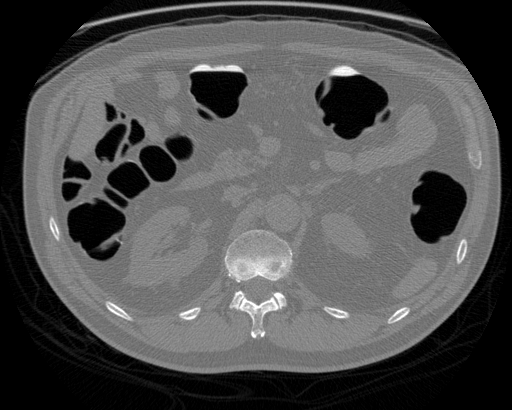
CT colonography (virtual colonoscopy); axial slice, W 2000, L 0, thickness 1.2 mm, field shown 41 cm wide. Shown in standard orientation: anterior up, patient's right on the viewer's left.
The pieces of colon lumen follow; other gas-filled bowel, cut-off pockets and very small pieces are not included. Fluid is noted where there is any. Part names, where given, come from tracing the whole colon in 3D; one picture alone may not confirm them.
Pixels: a box is [left, top, right, bottom], an outline [x, y, x, y, ...], a point [x, y].
Position: prone (face down), as the fluid layers on the anterior side.
Level: about 15 cm above the iliac crests. 8 separate pieces of colon lumen.
Ascending colon near the right colic (hepatic) flexure, on the patient's right, at outline [98, 200, 107, 203, 124, 217, 123, 225, 93, 248, 98, 252, 103, 252, 118, 245, 114, 253, 105, 259, 92, 257, 79, 240, 73, 239, 68, 225, 68, 216, 72, 209, 86, 203, 92, 206]: 3.1 cm wide. Right colic (hepatic) flexure, on the patient's right, at [105, 190, 126, 205]: 0.5 cm wide. Right colic (hepatic) flexure, on the patient's right, at [108, 163, 148, 197]: 2.3 cm wide. Transverse colon near the right colic (hepatic) flexure, on the patient's right, at [140, 146, 175, 180]: 2.1 cm wide. Transverse colon near the right colic (hepatic) flexure, on the patient's right, at [166, 137, 191, 158]: 1.6 cm wide. Transverse colon, on the patient's right, at [191, 65, 246, 117]: 3.4 cm wide, about 15% fluid, contrast-tagged, about 780 HU, up to 7 mm deep, fluid at [192, 65, 241, 73]. Transverse colon, on the patient's left, at outline [340, 66, 348, 66, 374, 82, 387, 97, 386, 104, 374, 114, 373, 122, 350, 138, 339, 135, 334, 130, 334, 122, 324, 122, 326, 114, 320, 105, 336, 78, 331, 71]: 4.0 cm wide, 10% of it is fluid, contrast-tagged, about 850 HU, up to 10 mm deep, fluid at [331, 66, 359, 77]. Descending colon, on the patient's left, at [411, 172, 465, 242]: 3.6 cm wide.
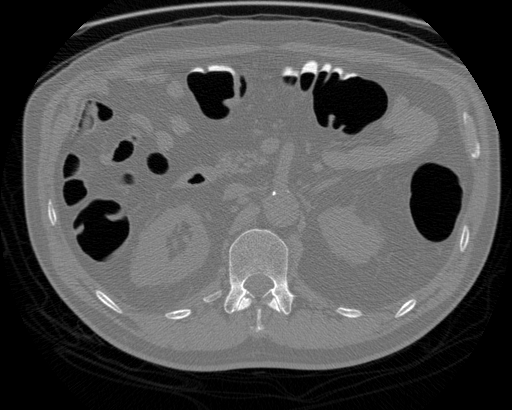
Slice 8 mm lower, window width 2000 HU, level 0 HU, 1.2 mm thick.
5 separate pieces of colon lumen.
Ascending colon near the right colic (hepatic) flexure, on the patient's right, at outline [99, 200, 112, 201, 119, 207, 112, 213, 104, 213, 106, 219, 112, 222, 125, 219, 128, 224, 125, 238, 101, 260, 93, 258, 84, 251, 78, 241, 77, 236, 83, 232, 84, 223, 81, 222, 74, 227, 79, 214, 91, 203]: 2.9 cm wide. Transverse colon near the right colic (hepatic) flexure, on the patient's right, at [148, 154, 167, 173]: 1.3 cm wide. Transverse colon, on the patient's right, at [188, 66, 233, 118]: 2.9 cm wide, 15% of it is fluid, tagged (760 HU), up to 7 mm deep, fluid at [192, 66, 233, 74]. Transverse colon, on the patient's left, at outline [309, 61, 320, 66, 329, 63, 377, 84, 386, 96, 383, 113, 357, 132, 345, 132, 343, 123, 335, 128, 336, 116, 333, 113, 327, 115, 326, 125, 321, 125, 314, 109, 313, 94, 319, 74, 313, 75, 306, 89, 301, 86, 300, 74, 293, 83, 293, 75, 286, 80, 283, 74, 286, 67, 299, 71]: 3.9 cm wide, 15% of it is fluid, contrast-tagged, about 710 HU, fluid at outline [309, 61, 315, 61, 320, 66, 322, 66, 325, 63, 329, 63, 334, 67, 339, 67, 346, 72, 355, 73, 358, 76, 350, 77, 345, 80, 339, 80, 339, 76, 336, 72, 333, 72, 331, 75, 325, 71, 321, 71, 317, 74, 305, 72, 301, 75, 299, 74, 295, 78, 293, 75, 285, 77, 285, 75, 283, 74, 283, 71, 286, 67, 290, 67, 294, 70, 299, 71]. Descending colon, on the patient's left, at [410, 164, 461, 240]: 4.0 cm wide.
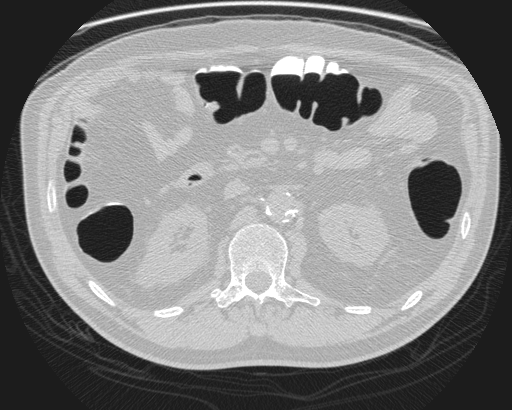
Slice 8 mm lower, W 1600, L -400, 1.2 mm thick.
Colon lumen: 4 pieces.
Ascending colon near the right colic (hepatic) flexure, on the patient's right, at [78, 206, 132, 261]: 3.9 cm wide, gas-filled; some tagged residue lies along the wall. Transverse colon, near the midline, at outline [215, 66, 231, 66, 239, 70, 235, 85, 238, 100, 242, 96, 246, 77, 252, 73, 261, 74, 265, 84, 261, 105, 254, 110, 235, 115, 226, 122, 218, 122, 214, 114, 221, 105, 217, 100, 208, 101, 201, 95, 201, 85, 196, 78, 200, 69]: 2.8 cm wide, fluid fills about 10%, tagged bright, near 520 HU, up to 6 mm deep, fluid at [198, 66, 239, 73]. Transverse colon, on the patient's left, at outline [312, 55, 320, 56, 325, 63, 336, 63, 354, 77, 359, 106, 365, 88, 377, 90, 380, 96, 377, 109, 354, 121, 344, 115, 340, 126, 332, 130, 313, 121, 319, 106, 315, 100, 306, 118, 300, 114, 300, 99, 292, 110, 283, 107, 272, 85, 274, 66, 287, 56, 304, 60]: 3.4 cm wide, fluid fills about 25%, tagged (800 HU), up to 19 mm deep, fluid at [272, 55, 348, 78]. Descending colon, on the patient's left, at [409, 161, 460, 237]: 4.0 cm wide.